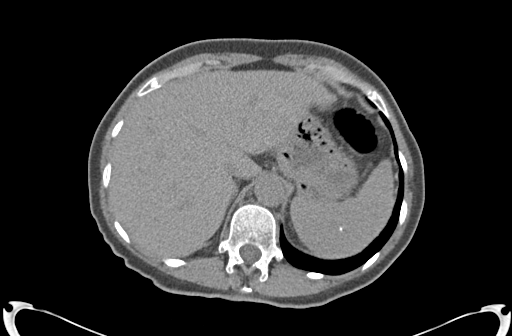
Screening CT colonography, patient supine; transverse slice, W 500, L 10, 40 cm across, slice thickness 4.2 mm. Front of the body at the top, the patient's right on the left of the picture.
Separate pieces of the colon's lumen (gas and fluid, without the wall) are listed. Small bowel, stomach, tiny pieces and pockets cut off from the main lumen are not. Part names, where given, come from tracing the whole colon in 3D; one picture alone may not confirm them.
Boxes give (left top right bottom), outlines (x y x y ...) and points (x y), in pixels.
The slice lies about 15 cm above the iliac crests. The open lumen of the colon shows in one place.
Left colic (splenic) flexure, on the patient's left, at outline (348 112 352 113 352 118 361 117 363 122 368 122 368 125 372 130 371 136 374 140 373 144 369 148 358 148 350 141 344 132 339 120 340 116): 1.9 cm wide, gas only.